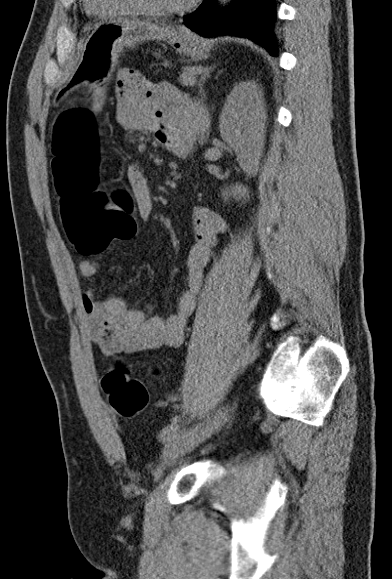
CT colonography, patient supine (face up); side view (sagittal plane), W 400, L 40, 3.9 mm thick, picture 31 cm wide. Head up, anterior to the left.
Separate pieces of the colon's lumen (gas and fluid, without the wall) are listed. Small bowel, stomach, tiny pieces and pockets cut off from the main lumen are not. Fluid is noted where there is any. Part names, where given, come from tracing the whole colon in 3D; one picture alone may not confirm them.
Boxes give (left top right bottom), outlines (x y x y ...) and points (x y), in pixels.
The plane lies 5 cm left of the midline. 3 separate pieces of colon lumen.
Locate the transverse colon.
Outline (71 111 89 115 96 141 95 182 79 196 101 194 99 212 123 214 135 226 131 236 113 236 103 248 88 253 79 251 68 235 62 215 66 202 62 200 66 196 59 193 53 170 53 160 63 156 53 150 55 127), 3.2 cm wide; (115 195 130 210), 0.8 cm wide.
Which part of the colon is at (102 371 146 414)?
Sigmoid colon, 2.2 cm wide.